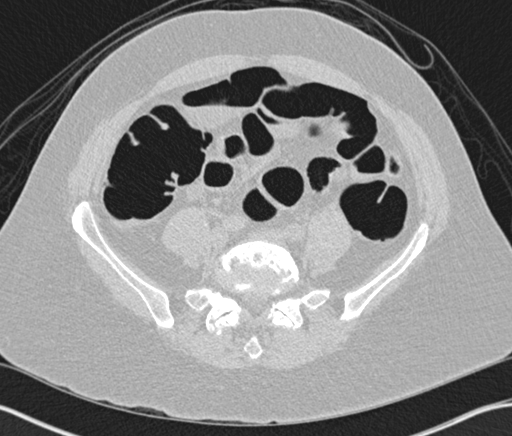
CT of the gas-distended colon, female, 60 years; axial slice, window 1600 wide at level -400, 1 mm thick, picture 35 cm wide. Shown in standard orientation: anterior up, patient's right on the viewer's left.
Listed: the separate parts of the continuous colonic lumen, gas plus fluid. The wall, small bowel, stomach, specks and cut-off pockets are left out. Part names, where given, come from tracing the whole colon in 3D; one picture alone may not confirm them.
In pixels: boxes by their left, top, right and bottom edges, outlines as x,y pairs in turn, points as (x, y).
Position: supine, as the fluid layers on the posterior side.
Height: about 1 cm below the top of the iliac crests. Colon lumen: 4 pieces.
| Part | Side | Place | Width | Content |
| --- | --- | --- | --- | --- |
| ascending colon | on the patient's right | outline (159,106,172,107,189,127,200,132,204,141,205,133,211,135,211,140,199,148,204,156,193,180,179,184,180,175,172,170,172,180,163,181,173,188,162,193,171,196,167,205,134,226,117,226,108,219,104,200,106,188,113,186,108,178,112,158,125,134,133,146,140,143,130,130,139,118,151,118,164,131,170,127,151,112) | 3.8 cm | fluid fills about 5%, not tagged, about 20 HU, fluid at (l=107, t=211, r=144, b=226) |
| sigmoid colon | near the midline | outline (256,189,263,198,275,209,274,214,267,219,256,220,244,210,243,203,247,195,251,191) | 1.5 cm | no fluid |
| sigmoid colon | near the midline | (l=262, t=167, r=302, b=205) | 2.3 cm | filled with gas |
| sigmoid-descending junction | on the patient's left | (l=340, t=181, r=406, b=240) | 2.4 cm | gas only |